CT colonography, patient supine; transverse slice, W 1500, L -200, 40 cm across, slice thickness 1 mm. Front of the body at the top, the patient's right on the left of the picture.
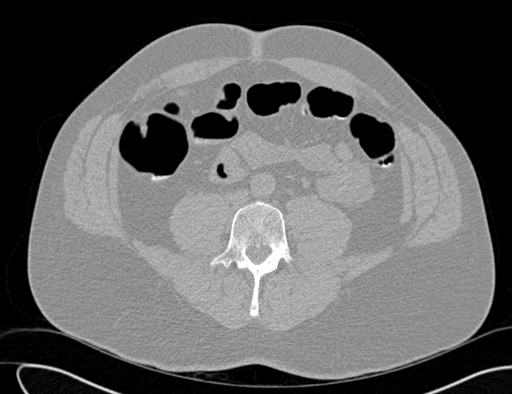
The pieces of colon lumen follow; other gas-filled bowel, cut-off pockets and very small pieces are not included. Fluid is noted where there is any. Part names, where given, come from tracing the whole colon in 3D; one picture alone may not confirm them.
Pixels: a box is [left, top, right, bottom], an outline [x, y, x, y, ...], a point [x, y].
Level: at the top of the iliac crests. 5 separate pieces of colon lumen.
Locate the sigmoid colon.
Near the midline, [247, 83, 299, 115], 2.3 cm wide; on the patient's left, [307, 87, 352, 116], 2.2 cm wide.
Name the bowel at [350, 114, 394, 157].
Descending colon near the sigmoid colon, 2.5 cm wide.
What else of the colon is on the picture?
Upper cecum or lowest ascending colon, on the patient's right, [120, 114, 187, 174], 3.3 cm wide, gas-filled; some tagged residue lies along the wall.
Cecum, on the patient's right, [165, 104, 177, 113], 0.7 cm wide.